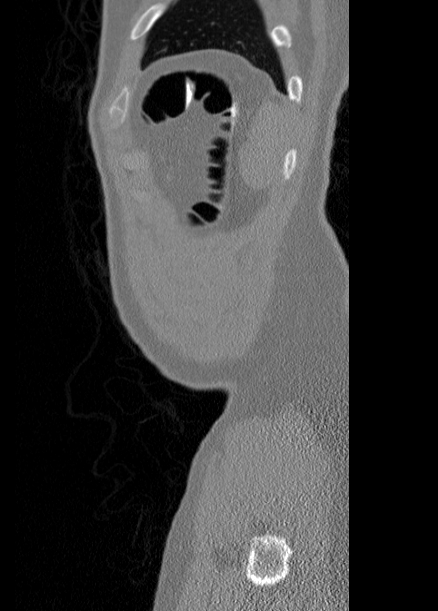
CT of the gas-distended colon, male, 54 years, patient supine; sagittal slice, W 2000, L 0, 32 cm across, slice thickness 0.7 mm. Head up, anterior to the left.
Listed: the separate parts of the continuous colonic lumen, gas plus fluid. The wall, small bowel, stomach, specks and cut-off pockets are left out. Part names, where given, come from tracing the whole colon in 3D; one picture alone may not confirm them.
Positions are pixels; a box gives two corners and an outline is an SVG path.
The plane lies 14 cm left of the midline. Colon lumen: 4 pieces.
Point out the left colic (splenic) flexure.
Outline M177 72H194L196 75L202 73L221 80L229 93L230 105L211 113L204 104L211 91L207 90L200 98H195L196 81L185 75L182 111L170 116L163 110L164 118L155 121L143 109L145 98L156 81Z, 2.4 cm wide, gas, with bright residue at its wall.
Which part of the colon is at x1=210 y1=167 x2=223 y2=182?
Descending colon, 0.7 cm wide, no fluid.
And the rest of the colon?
Descending colon, x1=193 y1=203 x2=217 y2=220, 1.0 cm wide, gas-filled, no fluid.
Descending colon near the left colic (splenic) flexure, x1=210 y1=141 x2=224 y2=160, 0.7 cm wide, filled with gas.